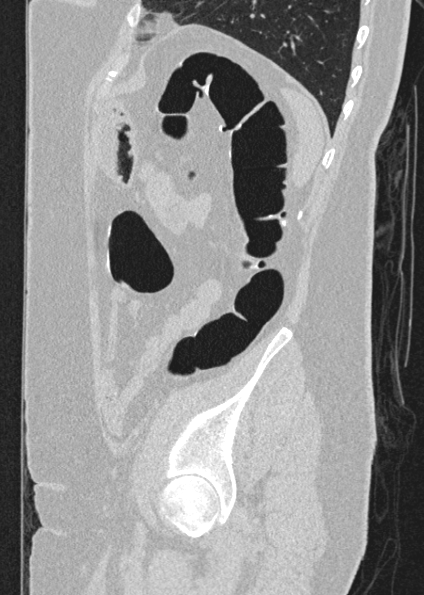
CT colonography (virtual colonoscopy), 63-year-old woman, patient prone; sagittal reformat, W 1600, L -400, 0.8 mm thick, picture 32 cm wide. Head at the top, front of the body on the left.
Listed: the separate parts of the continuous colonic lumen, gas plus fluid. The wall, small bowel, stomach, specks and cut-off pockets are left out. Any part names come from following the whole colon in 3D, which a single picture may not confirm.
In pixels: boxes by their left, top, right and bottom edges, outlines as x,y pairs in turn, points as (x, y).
The plane lies 8 cm left of the midline. 5 separate pieces of colon lumen.
1. Transverse colon: (l=106, t=211, r=172, b=291); 4.0 cm wide; a little fluid, tagged bright, near 400 HU, up to 4 mm deep, fluid at (l=106, t=260, r=110, b=271).
2. Descending colon running into the splenic flexure: outline (197,53,214,54,238,65,256,83,263,97,231,128,223,130,227,126,225,119,209,95,212,73,206,75,203,84,194,78,191,81,201,91,201,96,197,90,187,111,163,112,156,108,174,71); 3.4 cm wide; gas, with bright residue at its wall.
3. Transverse colon near the splenic flexure: (l=163, t=116, r=186, b=138); 1.5 cm wide; gas only.
4. Descending colon near the sigmoid colon: outline (266,270,280,275,282,299,247,346,224,364,195,366,190,373,172,372,169,366,181,340,194,338,204,325,226,313,248,321,235,308,236,296,254,275); 3.0 cm wide; gas only.
5. Descending colon: (l=229, t=101, r=285, b=256); 3.8 cm wide; gas, with bright residue at its wall.